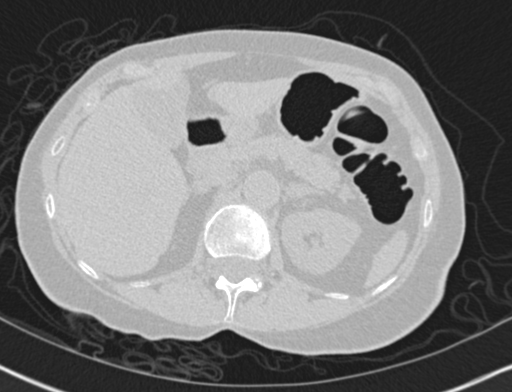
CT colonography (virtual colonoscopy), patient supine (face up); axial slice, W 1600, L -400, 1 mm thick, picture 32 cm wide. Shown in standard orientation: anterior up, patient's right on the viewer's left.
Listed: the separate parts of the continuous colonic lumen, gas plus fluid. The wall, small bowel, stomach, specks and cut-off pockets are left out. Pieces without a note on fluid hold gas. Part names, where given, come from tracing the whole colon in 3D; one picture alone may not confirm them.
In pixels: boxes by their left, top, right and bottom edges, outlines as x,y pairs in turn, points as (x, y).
Level: about 10 cm above the iliac crests. 4 separate pieces of colon lumen.
Splenic flexure, on the patient's left, at (l=333, t=138, r=354, b=154): 0.9 cm wide. Splenic flexure, on the patient's left, at outline (360,107,367,108,383,121,386,127,386,135,381,141,368,141,338,129,341,120,344,121,362,114,364,111,360,109): 1.7 cm wide. Splenic flexure, on the patient's left, at (l=343, t=154, r=368, b=171): 0.8 cm wide. Splenic flexure, on the patient's left, at outline (380,154,385,155,381,160,384,166,393,162,399,167,396,175,405,178,405,182,399,186,400,189,411,190,411,196,405,203,401,215,389,223,375,217,367,194,354,180,355,176): 2.2 cm wide.